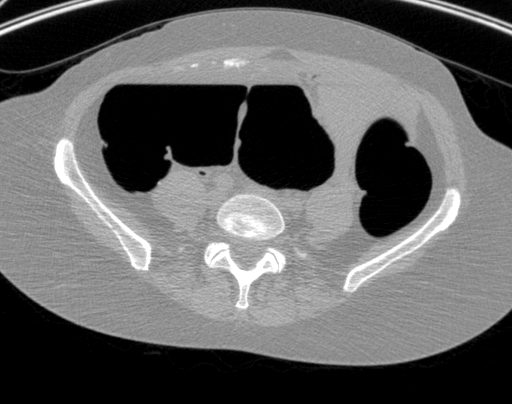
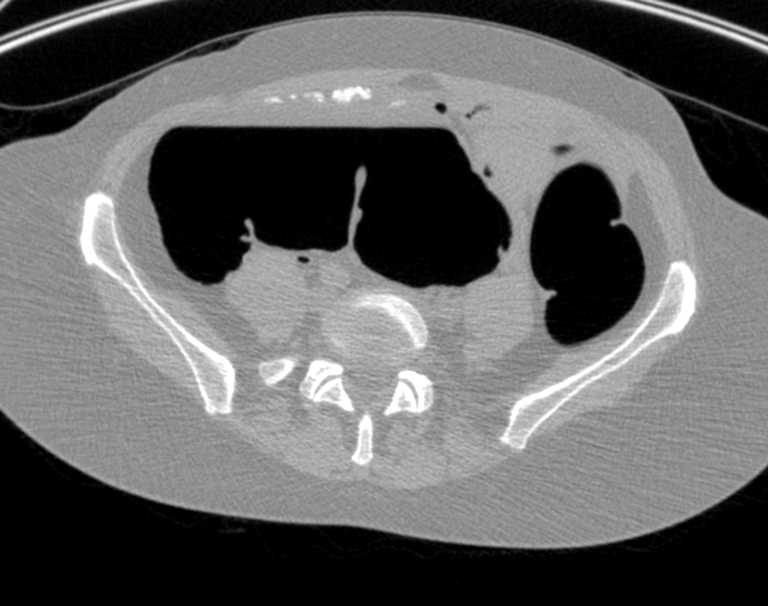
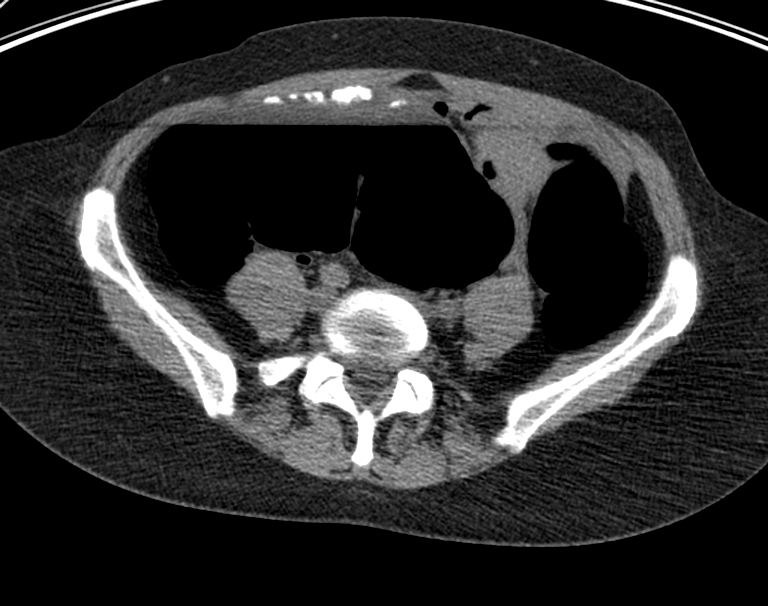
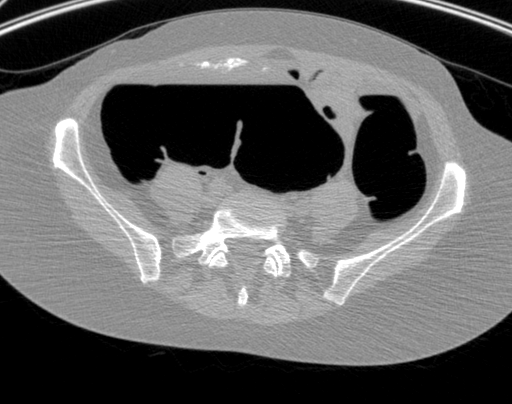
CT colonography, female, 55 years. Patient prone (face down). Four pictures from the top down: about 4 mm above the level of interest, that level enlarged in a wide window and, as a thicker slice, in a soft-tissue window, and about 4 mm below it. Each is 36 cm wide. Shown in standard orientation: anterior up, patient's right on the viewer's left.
Height: about 2 cm below the iliac crests.
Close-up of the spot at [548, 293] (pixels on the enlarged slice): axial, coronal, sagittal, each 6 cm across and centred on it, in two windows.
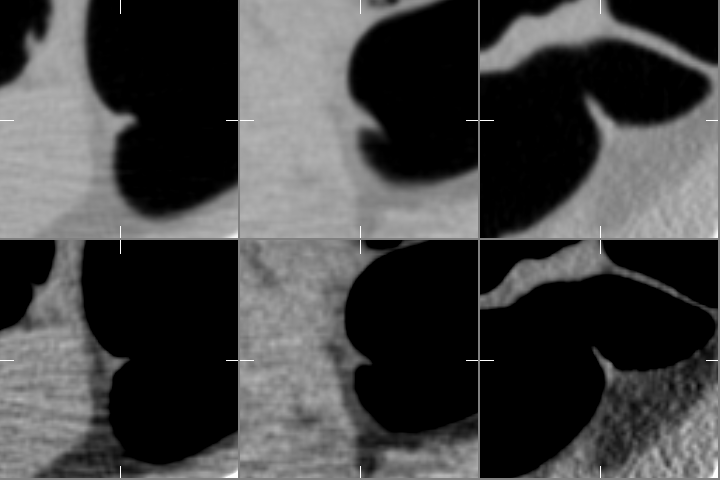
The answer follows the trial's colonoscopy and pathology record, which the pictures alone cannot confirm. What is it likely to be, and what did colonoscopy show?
No polyp was recorded on CT or at colonoscopy, so this is likely a fold or residue.